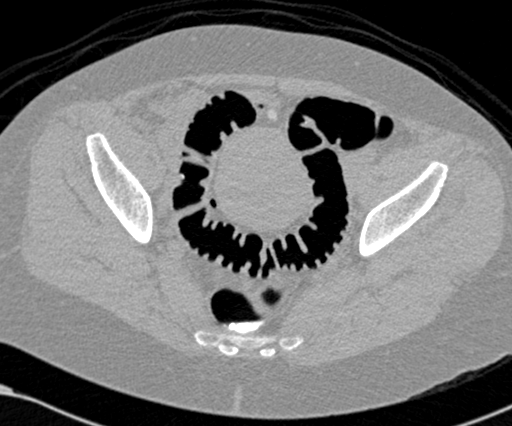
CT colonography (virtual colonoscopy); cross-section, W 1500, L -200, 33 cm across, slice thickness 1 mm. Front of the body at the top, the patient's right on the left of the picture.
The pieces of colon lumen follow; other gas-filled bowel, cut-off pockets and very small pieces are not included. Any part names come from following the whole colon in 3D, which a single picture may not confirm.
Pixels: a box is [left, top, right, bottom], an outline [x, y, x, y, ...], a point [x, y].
Position: supine, as the fluid layers on the posterior side.
Height: about 10 cm below the top of the iliac crests. Colon lumen: 7 pieces.
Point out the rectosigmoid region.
Near the midline, outline [222, 290, 241, 295, 253, 312, 252, 314, 257, 315, 258, 318, 248, 321, 261, 321, 261, 324, 255, 328, 245, 330, 228, 328, 224, 321, 216, 317, 212, 308, 213, 296], 2.0 cm wide, 25% of it is fluid, contrast-tagged, about 1360 HU, up to 8 mm deep, fluid at [224, 319, 262, 330].
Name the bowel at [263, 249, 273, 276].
Sigmoid colon, 0.5 cm wide, gas only.
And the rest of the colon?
Sigmoid colon, on the patient's right, outline [184, 162, 205, 168, 207, 170, 207, 175, 201, 178, 197, 183, 203, 188, 199, 200, 186, 204, 182, 207, 175, 208, 173, 198, 174, 191, 185, 181, 185, 175, 180, 171], 1.4 cm wide, no fluid.
Sigmoid colon, near the midline, outline [203, 209, 201, 220, 203, 228, 210, 222, 209, 227, 212, 231, 220, 222, 223, 227, 230, 225, 233, 228, 231, 239, 235, 240, 240, 234, 237, 242, 241, 248, 248, 235, 256, 235, 260, 239, 261, 247, 257, 254, 259, 266, 255, 275, 250, 274, 252, 263, 249, 259, 234, 271, 234, 263, 231, 260, 223, 265, 224, 256, 221, 253, 210, 259, 208, 251, 200, 254, 197, 246, 192, 247, 190, 241, 183, 235, 179, 222], 1.6 cm wide, gas only.
Sigmoid colon, near the midline, outline [229, 91, 247, 100, 255, 113, 253, 121, 239, 126, 231, 119, 229, 122, 231, 131, 228, 134, 223, 130, 219, 131, 220, 143, 217, 148, 211, 149, 209, 154, 187, 145, 185, 138, 196, 114, 207, 105, 212, 105, 213, 97, 224, 100, 225, 93], 1.9 cm wide, no fluid.
Sigmoid colon, on the patient's left, outline [325, 149, 336, 156, 346, 194, 346, 223, 338, 233, 341, 238, 332, 242, 330, 253, 327, 250, 323, 253, 323, 262, 318, 257, 314, 259, 315, 266, 310, 267, 305, 261, 299, 269, 293, 262, 289, 266, 284, 262, 281, 266, 273, 243, 279, 240, 281, 249, 285, 251, 288, 247, 286, 236, 292, 235, 299, 249, 306, 254, 308, 247, 299, 231, 303, 226, 314, 231, 318, 228, 310, 218, 325, 198, 321, 193, 314, 193, 316, 181, 309, 175, 303, 158], 1.9 cm wide, filled with gas.
Sigmoid colon, on the patient's left, outline [318, 97, 367, 108, 374, 115, 375, 134, 382, 117, 391, 121, 391, 129, 386, 136, 376, 134, 363, 145, 346, 149, 342, 147, 339, 136, 331, 143, 316, 121, 302, 113, 303, 120, 298, 125, 310, 129, 320, 142, 298, 149, 289, 137, 290, 119, 301, 102], 2.5 cm wide, gas only.
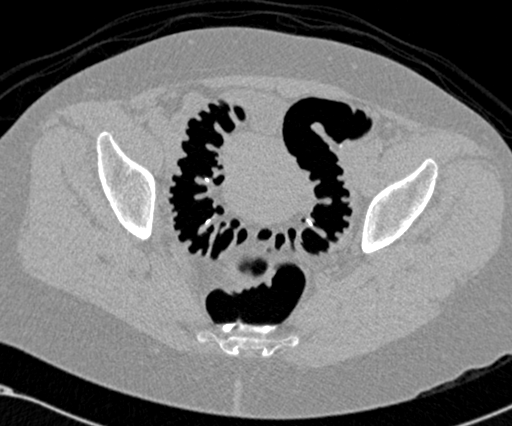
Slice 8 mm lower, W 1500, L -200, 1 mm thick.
6 separate pieces of colon lumen.
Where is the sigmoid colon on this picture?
On the patient's right, outline [210, 104, 227, 105, 234, 126, 226, 131, 213, 122, 222, 143, 206, 142, 204, 147, 216, 153, 221, 167, 212, 165, 210, 176, 193, 178, 206, 188, 193, 199, 207, 198, 213, 209, 222, 209, 196, 230, 201, 236, 213, 228, 203, 254, 201, 247, 190, 251, 190, 238, 180, 240, 174, 219, 178, 211, 170, 199, 173, 177, 183, 173, 178, 162, 188, 155, 182, 143, 190, 139, 189, 121, 200, 122, 202, 111, 211, 112], 1.8 cm wide, gas, with bright residue at its wall; near the midline, outline [233, 220, 236, 220, 238, 222, 238, 225, 232, 229, 232, 238, 228, 244, 219, 251, 216, 257, 213, 258, 211, 256, 211, 253, 217, 235, 219, 234, 220, 236, 226, 230, 229, 229, 231, 227, 231, 222], 0.8 cm wide, gas-filled, no fluid; on the patient's left, outline [307, 98, 343, 103, 352, 114, 358, 110, 370, 120, 361, 135, 339, 142, 321, 122, 315, 120, 309, 125, 336, 157, 335, 164, 342, 172, 335, 178, 348, 192, 339, 198, 351, 210, 341, 217, 347, 226, 333, 233, 334, 240, 314, 224, 311, 215, 317, 204, 326, 207, 333, 200, 327, 195, 317, 197, 315, 187, 321, 180, 310, 178, 311, 171, 300, 166, 284, 140, 287, 112], 2.0 cm wide, gas only; on the patient's left, [302, 229, 327, 252], 1.1 cm wide, filled with gas.
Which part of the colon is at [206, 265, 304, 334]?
Rectum near the sigmoid colon, 2.8 cm wide, 15% of it is fluid, tagged (360 HU), fluid at [248, 315, 289, 334] and [217, 322, 237, 332].
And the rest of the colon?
Rectum, near the midline, [251, 262, 265, 273], 0.6 cm wide, no fluid.
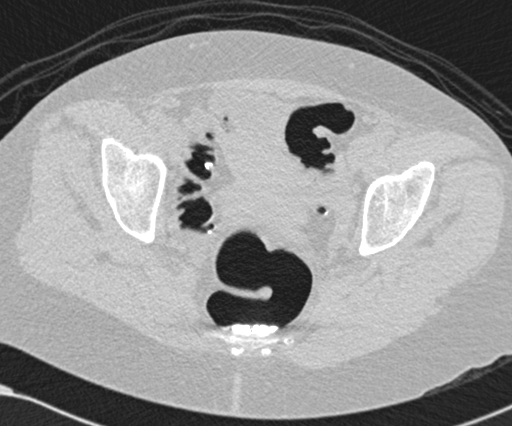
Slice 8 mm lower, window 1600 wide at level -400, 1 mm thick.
Colon lumen: 5 pieces.
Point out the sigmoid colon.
On the patient's right, [179, 198, 211, 228], 1.5 cm wide, gas only; on the patient's right, [180, 181, 199, 192], 0.6 cm wide, no fluid; on the patient's right, outline [196, 146, 206, 147, 207, 149, 203, 152, 212, 157, 212, 160, 205, 158, 204, 159, 204, 169, 209, 172, 209, 175, 206, 178, 194, 173, 187, 164, 187, 162, 193, 158, 192, 153, 197, 151, 195, 147], 1.0 cm wide, gas only; on the patient's left, outline [324, 104, 341, 104, 347, 112, 352, 113, 353, 120, 342, 132, 335, 132, 322, 124, 314, 126, 311, 132, 318, 139, 325, 138, 329, 144, 320, 152, 323, 155, 332, 154, 333, 159, 331, 162, 325, 162, 320, 168, 306, 166, 302, 158, 290, 150, 286, 140, 286, 127, 294, 112], 1.8 cm wide, gas-filled, no fluid.
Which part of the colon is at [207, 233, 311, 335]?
Rectum near the sigmoid colon, 3.2 cm wide, 10% of it is fluid, tagged (1290 HU), up to 11 mm deep, fluid at [220, 319, 282, 335].